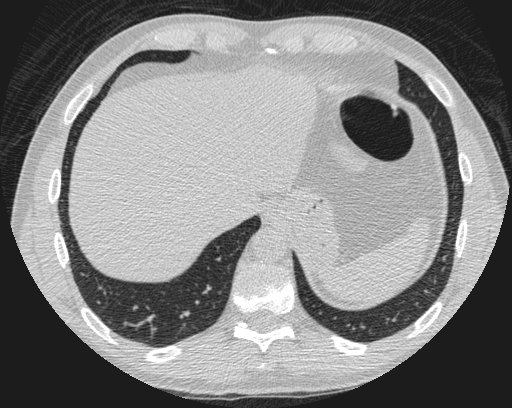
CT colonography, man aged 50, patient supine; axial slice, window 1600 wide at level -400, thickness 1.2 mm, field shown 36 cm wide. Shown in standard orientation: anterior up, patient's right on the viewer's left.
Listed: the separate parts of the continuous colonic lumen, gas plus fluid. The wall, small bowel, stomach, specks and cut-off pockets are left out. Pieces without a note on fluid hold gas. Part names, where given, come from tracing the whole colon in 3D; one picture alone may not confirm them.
In pixels: boxes by their left, top, right and bottom edges, outlines as x,y pairs in turn, points as (x, y).
Level: about 19 cm above the top of the iliac crests. One piece of colon lumen.
1. Splenic flexure, on the patient's left: (l=341, t=96, r=412, b=160); 3.4 cm wide.